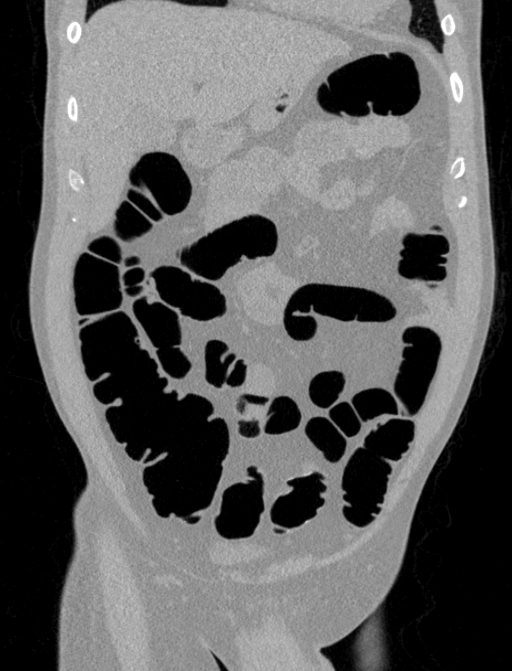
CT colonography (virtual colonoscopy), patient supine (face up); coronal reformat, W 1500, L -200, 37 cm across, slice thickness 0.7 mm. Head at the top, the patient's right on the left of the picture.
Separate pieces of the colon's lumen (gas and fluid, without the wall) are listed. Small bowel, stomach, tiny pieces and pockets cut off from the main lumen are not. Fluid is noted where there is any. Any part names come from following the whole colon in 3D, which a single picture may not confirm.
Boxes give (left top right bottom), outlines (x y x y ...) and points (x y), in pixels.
Colon lumen: 12 pieces.
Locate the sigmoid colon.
Near the midline, outline (248 468 253 468 261 479 263 509 258 514 258 521 250 534 227 538 216 527 224 492 234 484 248 484 250 481 255 481 256 478 249 475), 2.9 cm wide; near the midline, outline (314 473 321 477 318 479 325 487 318 492 318 496 323 502 315 509 312 517 292 527 274 522 271 513 274 504 280 497 287 496 294 489 288 482 309 477), 2.3 cm wide; on the patient's left, outline (391 419 409 420 413 434 399 458 380 457 390 468 382 501 375 504 379 510 370 513 373 518 358 525 347 519 343 510 344 507 352 507 344 498 347 493 343 488 344 471 355 452 366 448 365 439 371 432 376 432), 3.1 cm wide.
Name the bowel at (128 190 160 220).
Hepatic flexure running into the ascending colon, 0.8 cm wide.
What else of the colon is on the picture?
Ascending colon, on the patient's right, (74 253 121 314), 3.2 cm wide.
Stretch from the ascending colon to the cecum, on the patient's right, outline (117 312 129 319 133 342 166 380 161 391 176 393 177 401 189 394 204 398 212 408 206 421 222 419 227 429 212 497 184 517 159 514 144 481 145 469 168 452 145 461 152 451 146 447 138 459 130 456 128 443 119 442 106 416 122 398 104 403 94 392 111 373 91 380 86 372 81 330), 4.5 cm wide.
Ascending colon, on the patient's right, outline (103 237 108 237 117 246 119 255 118 261 115 262 112 259 90 250 89 246 97 239), 1.3 cm wide.
Ascending colon near the hepatic flexure, on the patient's right, (116 202 150 238), 1.9 cm wide.
Transverse colon, on the patient's right, (124 268 143 294), 1.1 cm wide.
Hepatic flexure, on the patient's right, outline (155 152 167 153 174 157 188 179 190 193 188 201 180 211 170 214 165 212 143 181 141 180 138 186 130 178 137 163 148 153), 2.8 cm wide.
Splenic flexure running into the transverse colon, on the patient's left, (318 53 419 115), 3.6 cm wide.
Descending colon, on the patient's left, (399 234 448 279), 2.6 cm wide.